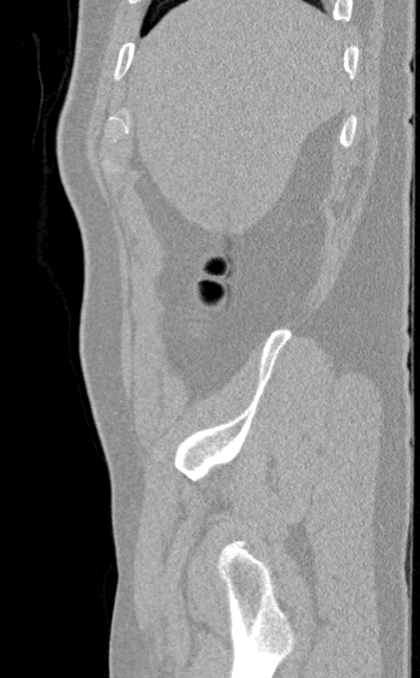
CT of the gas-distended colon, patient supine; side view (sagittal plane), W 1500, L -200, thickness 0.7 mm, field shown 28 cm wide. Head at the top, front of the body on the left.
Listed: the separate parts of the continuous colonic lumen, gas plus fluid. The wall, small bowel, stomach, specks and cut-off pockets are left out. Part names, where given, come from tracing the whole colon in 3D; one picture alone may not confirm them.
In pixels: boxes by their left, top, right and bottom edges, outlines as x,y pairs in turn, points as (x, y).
The plane lies 11 cm right of the midline. The open lumen of the colon shows in 2 places.
1. Ascending colon: (l=202, t=281, r=222, b=301); 1.1 cm wide; filled with gas.
2. Ascending colon: (l=207, t=260, r=223, b=274); 0.9 cm wide; gas-filled, no fluid.